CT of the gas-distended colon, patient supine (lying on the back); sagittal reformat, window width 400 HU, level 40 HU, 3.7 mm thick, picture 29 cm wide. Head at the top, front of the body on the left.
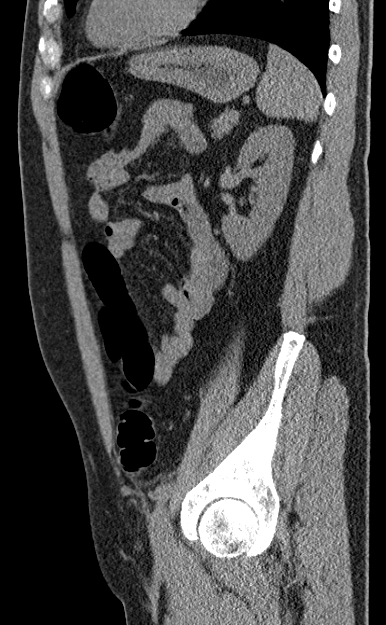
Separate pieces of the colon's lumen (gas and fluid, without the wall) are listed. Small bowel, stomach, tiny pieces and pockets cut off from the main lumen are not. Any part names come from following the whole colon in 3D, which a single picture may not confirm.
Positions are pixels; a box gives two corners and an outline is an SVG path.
The plane lies 6 cm left of the midline. The open lumen of the colon shows in 2 places.
1. Transverse colon: x1=59 y1=68 x2=114 y2=129; 3.3 cm wide; filled with gas.
2. Sigmoid colon: x1=118 y1=412 x2=154 y2=466; 1.7 cm wide; no fluid.